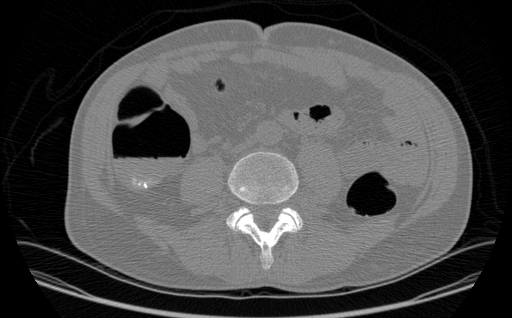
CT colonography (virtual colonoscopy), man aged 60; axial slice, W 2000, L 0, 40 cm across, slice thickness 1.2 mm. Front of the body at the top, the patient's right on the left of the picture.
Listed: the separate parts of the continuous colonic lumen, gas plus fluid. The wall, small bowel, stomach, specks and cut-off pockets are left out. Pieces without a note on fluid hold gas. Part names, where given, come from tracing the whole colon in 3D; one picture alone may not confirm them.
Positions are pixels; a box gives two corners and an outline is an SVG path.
Position: supine (lying on the back), as the fluid layers on the posterior side.
Height: at the iliac crests. Colon lumen: 3 pieces.
1. Ascending colon, on the patient's right: x1=113 y1=105 x2=189 y2=191; 4.8 cm wide; 40% of it is fluid, not tagged, about 80 HU, up to 29 mm deep, fluid at x1=113 y1=155 x2=187 y2=191.
2. Ascending colon, on the patient's right: outline M143 87L151 90V92L157 95L162 103L139 114L119 119V105L122 100L133 89Z; 1.9 cm wide.
3. Descending colon near the sigmoid colon, on the patient's left: x1=347 y1=173 x2=395 y2=214; 2.9 cm wide.